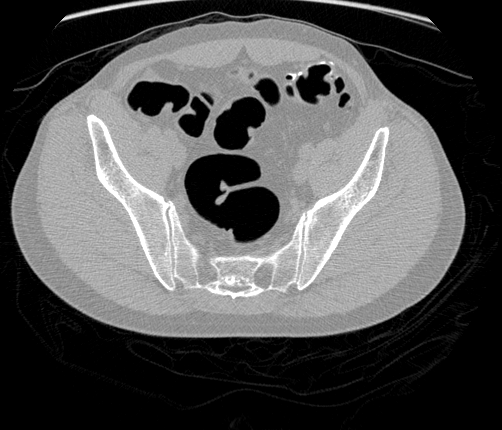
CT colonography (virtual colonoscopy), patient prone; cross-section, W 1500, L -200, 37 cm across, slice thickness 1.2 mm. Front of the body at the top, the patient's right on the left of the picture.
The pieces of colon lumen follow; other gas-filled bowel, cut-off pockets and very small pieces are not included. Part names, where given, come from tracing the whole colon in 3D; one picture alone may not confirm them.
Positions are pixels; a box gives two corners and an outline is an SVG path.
The slice lies about 9 cm below the top of the iliac crests. The open lumen of the colon shows in 3 places.
| Part | Side | Place | Width | Content |
| --- | --- | --- | --- | --- |
| sigmoid colon near the rectum | near the midline | outline M218 154L253 160L259 176L231 185L222 178L218 188L223 192L214 199L215 205L223 203L232 192L255 187L267 189L276 197L275 221L254 239H236L232 227L226 229L205 218L189 199L185 186L189 167L202 157Z | 3.5 cm | gas-filled, no fluid |
| sigmoid colon | near the midline | x1=214 y1=97 x2=264 y2=148 | 2.3 cm | filled with gas |
| sigmoid colon | on the patient's left | outline M320 65H326L329 68V70L322 76V80L329 86L328 93H317L314 96L315 101L310 102L301 96L296 83L301 76L304 79L308 77L309 69L311 67Z | 1.4 cm | gas, with bright residue at its wall |